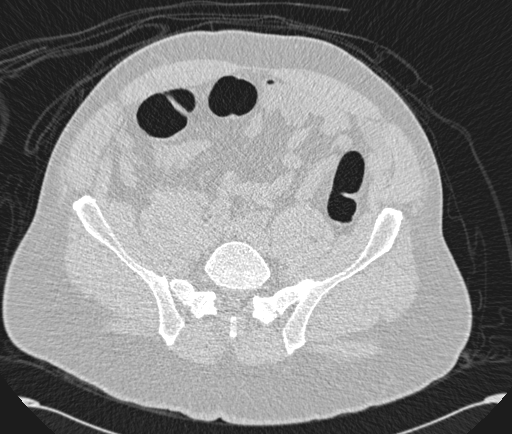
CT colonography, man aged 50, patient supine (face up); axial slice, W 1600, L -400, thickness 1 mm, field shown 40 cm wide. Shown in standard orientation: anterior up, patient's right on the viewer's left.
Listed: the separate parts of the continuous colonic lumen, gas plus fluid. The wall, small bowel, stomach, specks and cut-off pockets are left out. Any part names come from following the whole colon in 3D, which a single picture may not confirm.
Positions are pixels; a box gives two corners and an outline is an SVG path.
Height: about 4 cm below the iliac crests. 4 separate pieces of colon lumen.
Sigmoid colon, on the patient's right, at x1=137 y1=94 x2=186 y2=137: 2.9 cm wide, gas only. Sigmoid colon, on the patient's right, at outline M180 89L186 90L192 95L194 101V106L192 107V109L187 110L171 94L168 93L172 90Z: 1.1 cm wide, no fluid. Sigmoid colon, near the midline, at x1=209 y1=76 x2=256 y2=115: 2.8 cm wide, gas-filled, no fluid. Junction of the sigmoid and descending colon, on the patient's left, at outline M353 151L358 153L363 161V173L356 191H341L339 193L355 203L350 220L342 221L331 217L328 212V204L338 166L344 155Z: 2.0 cm wide, gas only.
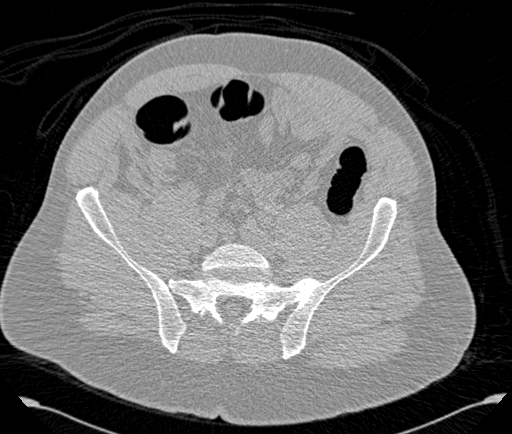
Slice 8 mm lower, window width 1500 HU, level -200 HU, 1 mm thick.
Colon lumen: 4 pieces.
Sigmoid colon, on the patient's right, at x1=136 y1=96 x2=188 y2=143: 2.7 cm wide, filled with gas. Sigmoid colon, near the midline, at x1=211 y1=87 x2=221 y2=106: 0.6 cm wide, gas-filled, no fluid. Sigmoid colon, near the midline, at outline M232 80L247 84L246 103L248 105L254 91L262 97V107L257 113L246 116L242 115L231 120L222 117L220 110L225 105L223 90Z: 1.8 cm wide, no fluid. Junction of the sigmoid and descending colon, on the patient's left, at outline M350 147H357L361 150L365 162V171L359 177L358 186L350 199L351 207L345 213L338 214L329 208L327 202L328 192L332 186L333 177L338 172L337 170L342 168L340 157Z: 2.0 cm wide, filled with gas.
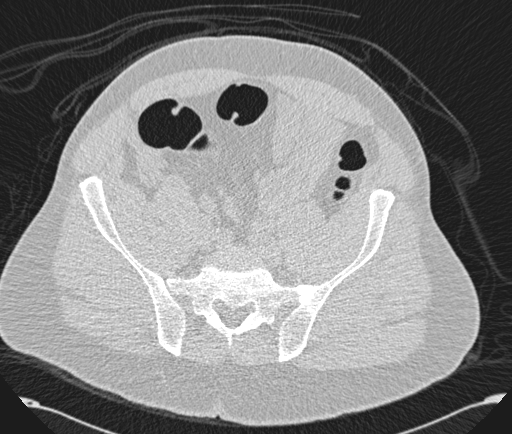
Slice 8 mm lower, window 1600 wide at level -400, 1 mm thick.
5 separate pieces of colon lumen.
Sigmoid colon, on the patient's right, at x1=138 y1=99 x2=200 y2=148: 3.0 cm wide, gas-filled, no fluid. Sigmoid colon, on the patient's right, at x1=193 y1=136 x2=206 y2=148: 0.5 cm wide, gas-filled, no fluid. Sigmoid colon, near the midline, at x1=217 y1=84 x2=267 y2=124: 2.4 cm wide, no fluid. Junction of the sigmoid and descending colon, on the patient's left, at x1=336 y1=177 x2=348 y2=188: 0.9 cm wide, gas only. Sigmoid colon near the descending colon, on the patient's left, at x1=339 y1=141 x2=365 y2=169: 1.6 cm wide, no fluid.